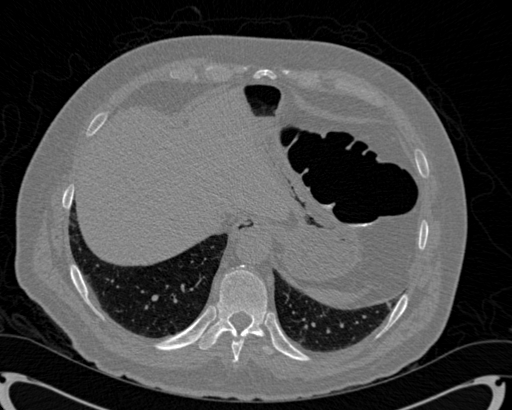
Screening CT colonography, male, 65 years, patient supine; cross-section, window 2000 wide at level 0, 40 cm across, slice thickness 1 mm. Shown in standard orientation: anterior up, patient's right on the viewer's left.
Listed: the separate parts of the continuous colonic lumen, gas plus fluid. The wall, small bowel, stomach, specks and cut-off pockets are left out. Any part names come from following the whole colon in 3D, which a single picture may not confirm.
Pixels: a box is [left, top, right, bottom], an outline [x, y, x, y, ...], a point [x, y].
The slice lies about 20 cm above the iliac crests. Colon lumen: one piece.
1. Splenic flexure, on the patient's left: outline [289, 128, 314, 133, 322, 139, 329, 132, 347, 133, 352, 137, 344, 147, 348, 151, 356, 142, 362, 142, 367, 147, 360, 153, 363, 156, 370, 151, 376, 155, 377, 163, 394, 164, 409, 174, 417, 190, 414, 204, 403, 213, 378, 215, 370, 221, 340, 220, 333, 212, 336, 203, 320, 202, 305, 184, 303, 175, 309, 168, 301, 172, 293, 168, 288, 152, 300, 134, 298, 131, 284, 145, 282, 131]; 4.7 cm wide; gas, with bright residue at its wall.